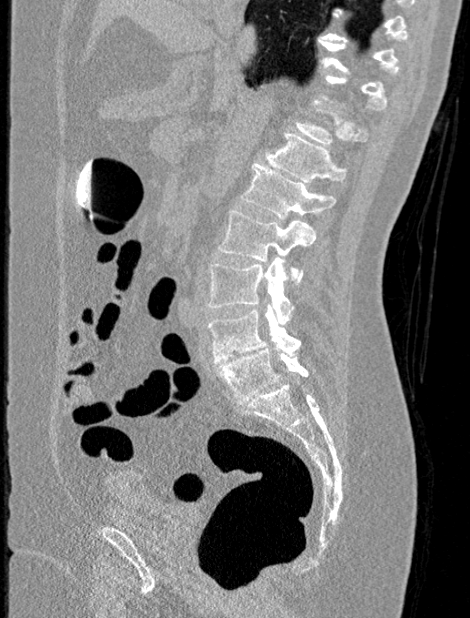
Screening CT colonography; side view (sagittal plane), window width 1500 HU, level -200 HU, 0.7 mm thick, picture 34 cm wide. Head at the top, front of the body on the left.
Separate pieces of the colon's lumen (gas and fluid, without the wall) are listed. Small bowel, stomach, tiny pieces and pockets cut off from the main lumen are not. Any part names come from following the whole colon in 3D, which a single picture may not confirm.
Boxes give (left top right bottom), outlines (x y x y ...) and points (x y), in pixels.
Patient prone (lying on the front): fluid settles along the front wall.
The plane lies 1 cm right of the midline. 4 separate pieces of colon lumen.
1. Colon: (76 159 142 233); 3.9 cm wide; about 20% fluid, tagged bright, near 680 HU, up to 14 mm deep, fluid at (76 160 94 213).
2. Colon: (81 426 132 461); 1.8 cm wide; no fluid.
3. Colon: (174 474 202 501); 1.8 cm wide; gas only.
4. Colon: (198 429 312 589); 6.0 cm wide; gas only.